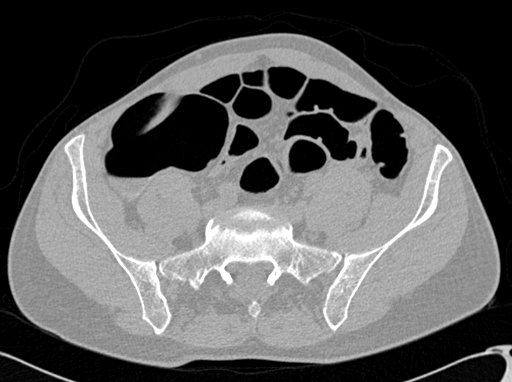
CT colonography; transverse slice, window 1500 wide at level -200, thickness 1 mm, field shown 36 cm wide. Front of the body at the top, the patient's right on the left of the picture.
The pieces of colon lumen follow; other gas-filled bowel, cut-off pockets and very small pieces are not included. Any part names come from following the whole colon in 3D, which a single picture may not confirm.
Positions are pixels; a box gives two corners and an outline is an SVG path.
Position: supine (lying on the back), as the fluid layers on the posterior side.
Level: about 5 cm below the iliac crests. Colon lumen: 4 pieces.
1. Cecum, on the patient's right: outline M159 93L162 95L155 102L154 114L139 135L167 118L184 96L199 95L225 109L223 143L216 156L201 169L168 165L155 171L139 196L130 201L115 193L107 181L112 174L106 167V156L114 146L112 130L127 109Z; 4.2 cm wide; 10% of it is fluid, untagged (40 HU), up to 20 mm deep, fluid at x1=107 y1=174 x2=153 y2=201.
2. Sigmoid colon, near the midline: x1=240 y1=158 x2=278 y2=192; 2.1 cm wide; gas-filled, no fluid.
3. Sigmoid colon, on the patient's left: x1=289 y1=140 x2=325 y2=171; 2.1 cm wide; gas-filled, no fluid.
4. Sigmoid colon near the descending colon, on the patient's left: x1=371 y1=110 x2=407 y2=177; 2.2 cm wide; no fluid.
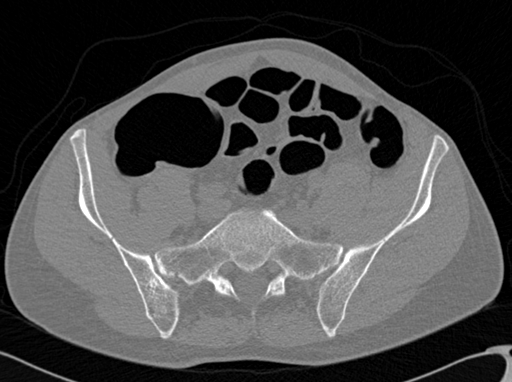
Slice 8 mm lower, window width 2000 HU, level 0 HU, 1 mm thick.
Colon lumen: 4 pieces.
1. Cecum, on the patient's right: x1=115 y1=93 x2=223 y2=186; 4.8 cm wide; a little fluid, not tagged, about 20 HU, fluid at x1=125 y1=170 x2=153 y2=186.
2. Sigmoid colon, near the midline: x1=243 y1=160 x2=273 y2=194; 1.9 cm wide; gas only.
3. Sigmoid colon, on the patient's left: x1=280 y1=141 x2=324 y2=173; 2.1 cm wide; filled with gas.
4. Sigmoid colon near the descending colon, on the patient's left: outline M379 106L395 117L401 129L402 151L392 164L384 167L375 164L370 154L371 150L378 146L380 139L377 136H372L369 141H366L361 129L363 116L366 114L363 123H369L373 119L375 109Z; 1.9 cm wide; gas-filled, no fluid.
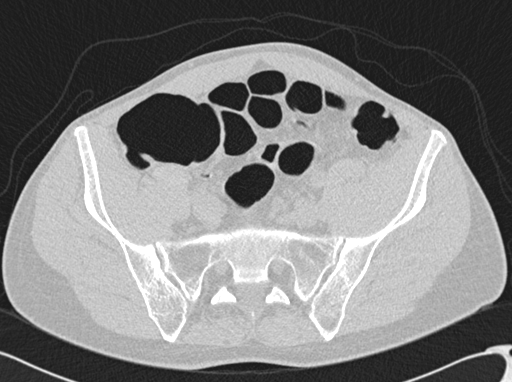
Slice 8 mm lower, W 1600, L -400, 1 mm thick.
4 separate pieces of colon lumen.
1. Cecum, on the patient's right: x1=117 y1=94 x2=219 y2=168; 4.7 cm wide; gas only.
2. Sigmoid colon, near the midline: x1=225 y1=164 x2=273 y2=206; 2.4 cm wide; gas-filled, no fluid.
3. Sigmoid colon, on the patient's left: x1=279 y1=143 x2=313 y2=174; 1.9 cm wide; filled with gas.
4. Sigmoid colon, on the patient's left: outline M370 101L382 106L381 117L385 119L391 116L398 127L394 135L389 139L387 138L377 148H371L361 143L357 136L359 132L353 126V121L362 105Z; 2.1 cm wide; filled with gas.